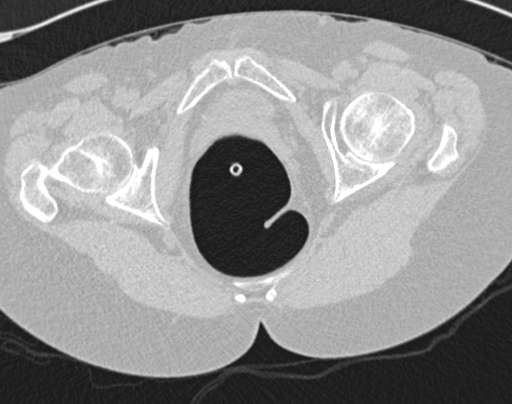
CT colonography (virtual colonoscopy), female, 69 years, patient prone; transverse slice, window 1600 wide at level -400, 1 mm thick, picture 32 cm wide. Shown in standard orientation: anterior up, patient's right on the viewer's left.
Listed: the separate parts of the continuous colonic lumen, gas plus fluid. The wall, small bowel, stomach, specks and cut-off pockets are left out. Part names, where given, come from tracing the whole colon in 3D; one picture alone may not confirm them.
Positions are pixels; a box gives two corners and an outline is an SVG path.
Height: about 13 cm below the top of the iliac crests. Colon lumen: one piece.
Rectum near the sigmoid colon, near the midline, at x1=190 y1=136 x2=307 y2=275: 5.7 cm wide, no fluid.